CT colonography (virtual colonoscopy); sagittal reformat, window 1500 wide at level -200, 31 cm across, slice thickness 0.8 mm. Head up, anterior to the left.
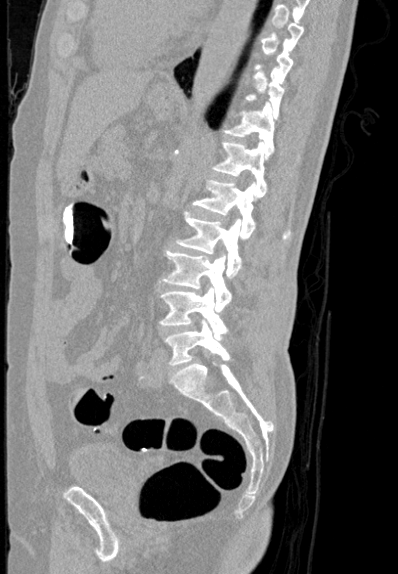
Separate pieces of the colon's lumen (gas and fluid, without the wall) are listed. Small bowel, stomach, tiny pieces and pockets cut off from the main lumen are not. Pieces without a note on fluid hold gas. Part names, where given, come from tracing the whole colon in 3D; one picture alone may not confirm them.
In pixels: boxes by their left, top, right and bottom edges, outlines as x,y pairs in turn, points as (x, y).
Patient prone (lying on the front): fluid settles along the anterior wall.
The plane lies 2 cm left of the midline. 6 separate pieces of colon lumen.
1. Transverse colon: (l=63, t=203, r=110, b=263); 2.9 cm wide; fluid fills about 20%, tagged (1880 HU), up to 10 mm deep, fluid at (l=63, t=205, r=75, b=248).
2. Sigmoid colon: (l=75, t=389, r=112, b=425); 2.3 cm wide.
3. Sigmoid colon: (l=123, t=420, r=164, b=450); 2.1 cm wide.
4. Rectum: (l=140, t=462, r=219, b=520); 4.2 cm wide.
5. Upper rectum or lowest sigmoid colon: (l=167, t=418, r=196, b=449); 2.1 cm wide.
6. Rectum near the sigmoid colon: (l=201, t=430, r=245, b=489); 2.1 cm wide.